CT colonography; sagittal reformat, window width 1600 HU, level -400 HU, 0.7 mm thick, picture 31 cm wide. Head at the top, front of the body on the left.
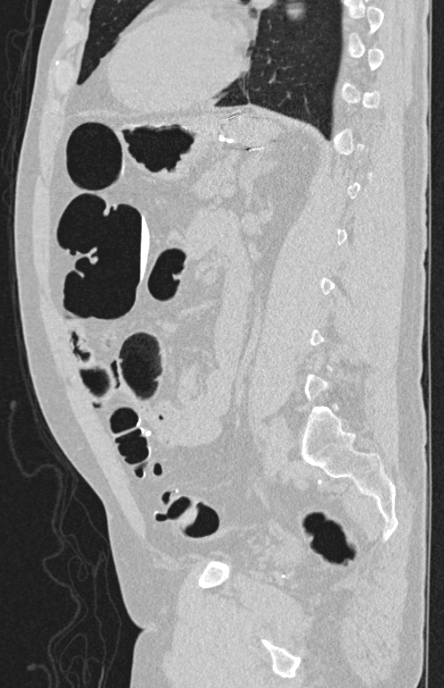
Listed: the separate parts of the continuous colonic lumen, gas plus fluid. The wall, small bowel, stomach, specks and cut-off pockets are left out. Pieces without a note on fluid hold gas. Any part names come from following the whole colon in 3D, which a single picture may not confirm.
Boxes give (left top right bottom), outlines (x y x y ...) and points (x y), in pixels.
Patient supine: fluid settles along the posterior wall.
The plane lies 3 cm left of the midline. The open lumen of the colon shows in 7 places.
1. Transverse colon: (58 194 148 318); 3.8 cm wide; 5% of it is fluid, tagged (1300 HU), up to 6 mm deep, fluid at (140 217 148 270).
2. Transverse colon: (67 123 125 189); 3.8 cm wide; under 5% fluid, up to 5 mm deep, fluid at (119 157 125 170).
3. Sigmoid colon: (111 408 140 432); 1.5 cm wide; a trace of fluid.
4. Sigmoid colon: (116 428 149 463); 1.8 cm wide; 10% of it is fluid, tagged (540 HU), up to 7 mm deep, fluid at (140 428 149 436).
5. Sigmoid colon: outline (182 497 187 498 189 503 178 516 173 518 167 517 162 520 158 520 156 518 158 514 166 515 171 505); 0.9 cm wide.
6. Sigmoid colon: outline (199 503 209 507 214 511 218 520 218 524 216 529 210 534 202 536 191 536 186 533 186 529 194 524 199 513); 1.6 cm wide.
7. Rectosigmoid region: outline (313 513 322 514 326 521 332 521 340 528 346 545 353 552 352 558 344 558 341 562 330 561 312 546 314 535 306 529 304 522 308 515); 2.1 cm wide.